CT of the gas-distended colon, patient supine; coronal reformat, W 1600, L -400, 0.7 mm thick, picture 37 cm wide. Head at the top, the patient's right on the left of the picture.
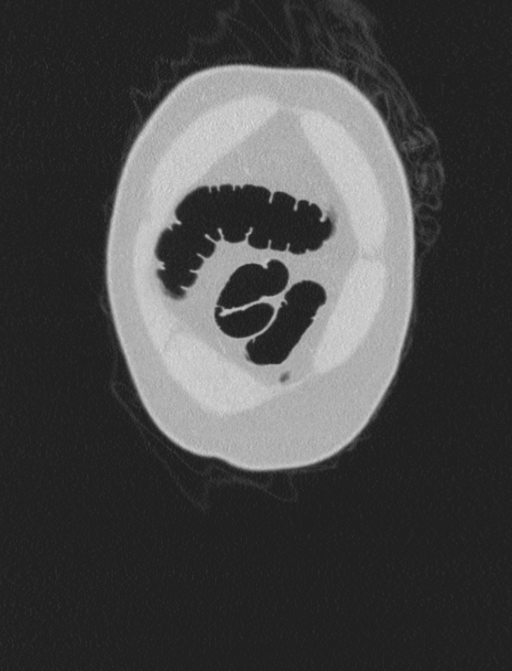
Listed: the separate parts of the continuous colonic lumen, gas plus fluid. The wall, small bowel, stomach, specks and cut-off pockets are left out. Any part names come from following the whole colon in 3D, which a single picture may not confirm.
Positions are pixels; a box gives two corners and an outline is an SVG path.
The open lumen of the colon shows in one place.
1. Transverse colon, across the midline: outline M224 185L233 191L263 188L270 204L276 192L284 193L294 199L295 212L300 201L314 204L318 221L329 220L330 232L316 248L295 253L289 242L283 250L271 247L270 238L266 247L250 244L252 226L232 242L218 226L217 240L203 234L213 250L195 254L201 262L188 269L194 278L175 294L159 273L166 269L158 256L160 239L182 224L177 209L189 194L202 188L219 192Z; 3.0 cm wide; gas only.